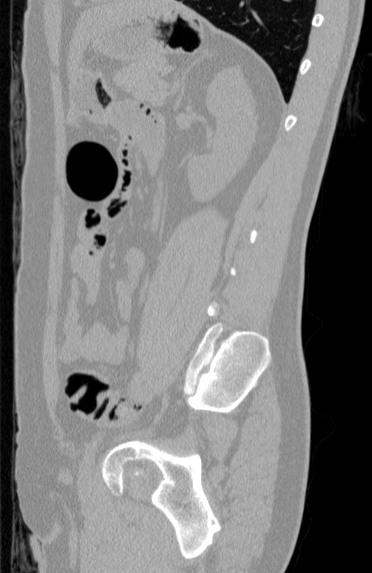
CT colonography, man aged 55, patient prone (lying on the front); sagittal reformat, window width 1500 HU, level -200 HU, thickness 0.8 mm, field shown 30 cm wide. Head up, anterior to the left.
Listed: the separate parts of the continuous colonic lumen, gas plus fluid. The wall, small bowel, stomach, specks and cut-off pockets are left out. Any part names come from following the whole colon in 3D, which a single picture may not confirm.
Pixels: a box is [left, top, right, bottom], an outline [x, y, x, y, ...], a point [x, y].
The plane lies 5 cm left of the midline. 2 separate pieces of colon lumen.
1. Sigmoid colon: outline [74, 374, 91, 376, 99, 382, 107, 385, 106, 388, 101, 389, 96, 393, 95, 407, 88, 412, 77, 407, 75, 409, 71, 407, 72, 404, 77, 405, 79, 403, 79, 400, 82, 398, 88, 388, 87, 383, 83, 383, 69, 395, 66, 392, 66, 388, 69, 383, 70, 376]; 1.2 cm wide; no fluid.
2. Transverse colon: [67, 142, 117, 200]; 4.0 cm wide; filled with gas.